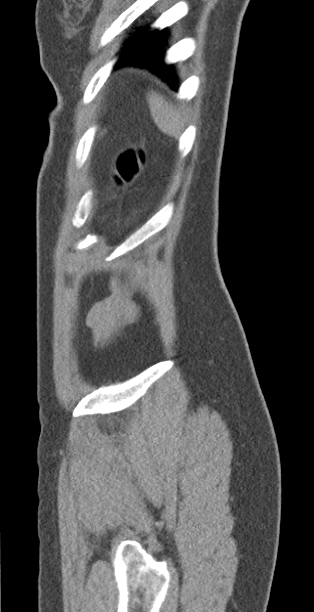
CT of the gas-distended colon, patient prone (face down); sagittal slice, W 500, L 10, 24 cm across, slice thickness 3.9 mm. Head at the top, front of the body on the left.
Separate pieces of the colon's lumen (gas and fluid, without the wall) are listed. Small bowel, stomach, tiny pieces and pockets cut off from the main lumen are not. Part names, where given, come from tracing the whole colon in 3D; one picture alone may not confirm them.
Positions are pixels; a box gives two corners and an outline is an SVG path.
The plane lies 12 cm left of the midline. The open lumen of the colon shows in one place.
1. Left colic (splenic) flexure: x1=119 y1=154 x2=136 y2=177; 1.2 cm wide; no fluid.